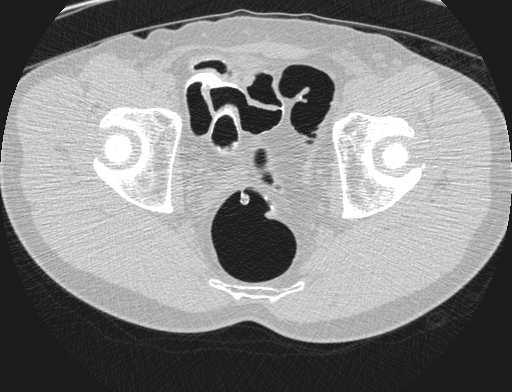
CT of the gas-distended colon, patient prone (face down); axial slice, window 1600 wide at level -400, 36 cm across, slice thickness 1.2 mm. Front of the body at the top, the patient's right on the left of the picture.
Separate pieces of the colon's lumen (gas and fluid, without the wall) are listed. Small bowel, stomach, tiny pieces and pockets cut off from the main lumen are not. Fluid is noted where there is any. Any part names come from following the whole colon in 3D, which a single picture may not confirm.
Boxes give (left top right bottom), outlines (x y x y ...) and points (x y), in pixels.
Height: about 14 cm below the iliac crests. Colon lumen: 2 pieces.
Rectum near the sigmoid colon, near the midline, at (212 190 295 281): 4.6 cm wide, gas, with bright residue at its wall. Sigmoid colon, on the patient's left, at outline (293 65 307 66 323 72 333 84 329 106 321 121 314 127 316 128 310 132 314 136 299 132 291 121 294 105 297 102 308 101 303 96 310 91 310 87 304 86 291 97 283 95 279 89 284 70): 1.9 cm wide.